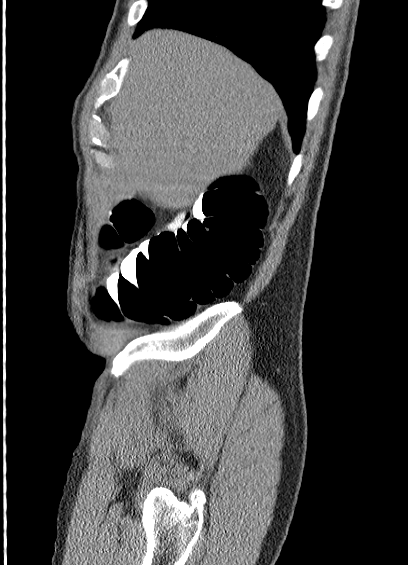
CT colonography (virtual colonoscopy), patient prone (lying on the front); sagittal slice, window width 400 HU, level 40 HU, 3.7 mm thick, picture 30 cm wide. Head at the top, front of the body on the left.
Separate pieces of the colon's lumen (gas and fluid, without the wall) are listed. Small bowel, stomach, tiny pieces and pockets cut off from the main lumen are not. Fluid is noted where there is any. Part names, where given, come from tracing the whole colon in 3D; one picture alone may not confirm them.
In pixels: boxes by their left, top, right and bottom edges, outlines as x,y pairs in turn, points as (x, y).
The plane lies 11 cm right of the midline. Colon lumen: 4 pieces.
Ascending colon at outline (101,291,106,293,115,305,119,317,103,316,98,312,95,301,98,299,98,294): 1.3 cm wide. Transverse colon at (l=103, t=228, r=120, b=245): 1.0 cm wide. Ascending colon near the right colic (hepatic) flexure at outline (227,179,251,182,265,206,262,224,251,226,261,243,253,261,244,262,248,273,236,280,225,271,231,286,221,296,210,287,213,298,207,302,183,296,194,304,184,316,125,314,107,280,117,274,140,293,140,285,122,275,122,262,163,233,173,235,180,254,179,230,196,243,188,231,192,220,209,233,193,209,201,195,221,189,216,184): 4.0 cm wide, 10% of it is fluid, tagged bright, near 1250 HU, fluid at (l=193, t=195, r=204, b=220), outline (146,240,150,240,148,246,149,255,146,255,142,251,138,252,136,259,138,265,136,275,138,283,135,284,131,280,122,275,121,264,134,249,138,248) and (l=107, t=274, r=119, b=302). Transverse colon at (l=111, t=203, r=152, b=241): 2.5 cm wide.